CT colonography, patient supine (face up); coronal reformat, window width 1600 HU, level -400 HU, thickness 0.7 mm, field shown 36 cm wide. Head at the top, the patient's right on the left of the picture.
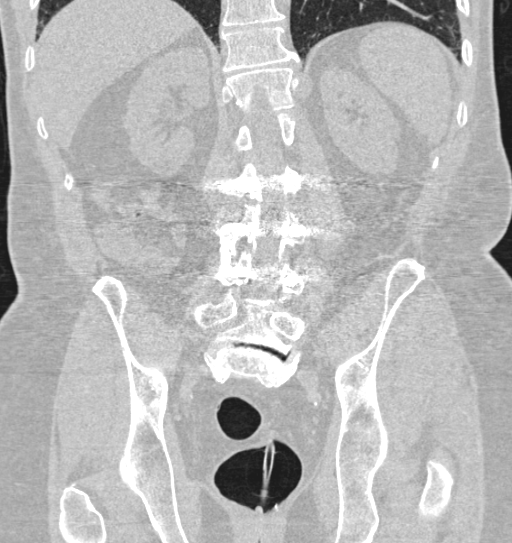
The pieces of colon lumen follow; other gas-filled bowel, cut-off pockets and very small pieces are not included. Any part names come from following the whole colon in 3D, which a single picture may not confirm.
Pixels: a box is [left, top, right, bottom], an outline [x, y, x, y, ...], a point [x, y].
3 separate pieces of colon lumen.
1. Rectum, near the midline: [215, 447, 264, 508]; 3.1 cm wide; gas only.
2. Rectosigmoid region, near the midline: [218, 398, 259, 439]; 2.6 cm wide; gas-filled, no fluid.
3. Rectum, near the midline: outline [275, 441, 286, 445, 296, 455, 300, 463, 300, 475, 296, 485, 290, 492, 279, 502, 275, 502, 264, 511, 263, 506, 269, 497, 268, 487, 274, 458, 278, 452, 275, 447]; 2.0 cm wide; gas only.